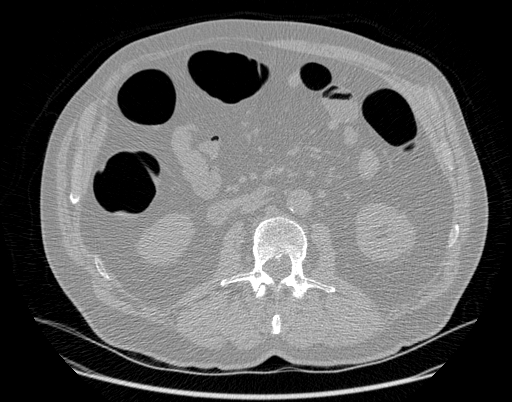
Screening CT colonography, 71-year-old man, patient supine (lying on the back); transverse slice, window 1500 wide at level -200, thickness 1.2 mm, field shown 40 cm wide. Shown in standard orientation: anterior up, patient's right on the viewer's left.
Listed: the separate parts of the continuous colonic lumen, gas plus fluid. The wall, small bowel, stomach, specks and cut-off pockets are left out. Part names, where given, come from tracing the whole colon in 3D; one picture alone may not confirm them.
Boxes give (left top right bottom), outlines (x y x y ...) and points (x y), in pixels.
The slice lies about 6 cm above the iliac crests. 4 separate pieces of colon lumen.
Ascending colon, on the patient's right, at (94 152 158 212): 3.9 cm wide, no fluid. Transverse colon, on the patient's right, at (118 70 175 124): 4.2 cm wide, gas only. Transverse colon, on the patient's right, at (188 51 267 102): 3.7 cm wide, no fluid. Descending colon, on the patient's left, at (363 89 415 145): 3.3 cm wide, no fluid.
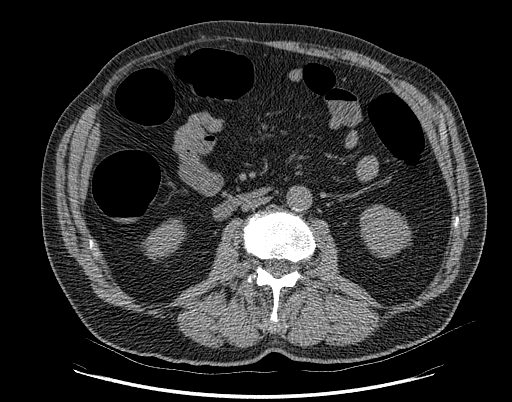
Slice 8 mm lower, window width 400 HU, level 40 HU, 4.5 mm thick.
The open lumen of the colon shows in 5 places.
Ascending colon, on the patient's right, at (93 152 159 222): 4.7 cm wide, fluid fills about 5%, untagged (20 HU), up to 6 mm deep, fluid at (114 215 136 222). Transverse colon, on the patient's right, at (116 70 173 123): 4.1 cm wide, filled with gas. Transverse colon, on the patient's right, at (178 59 186 76): 0.7 cm wide, filled with gas. Transverse colon, on the patient's right, at (191 49 251 98): 3.4 cm wide, no fluid. Descending colon, on the patient's left, at (371 95 422 157): 3.1 cm wide, gas-filled, no fluid.
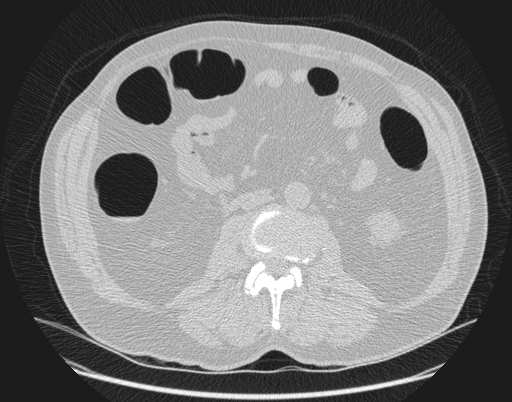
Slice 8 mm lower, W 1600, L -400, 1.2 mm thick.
4 separate pieces of colon lumen.
Ascending colon, on the patient's right, at (95 154 156 223): 4.5 cm wide, fluid fills about 5%, untagged (40 HU), up to 7 mm deep, fluid at (112 215 139 223). Transverse colon, on the patient's right, at (117 67 170 123): 3.8 cm wide, gas-filled, no fluid. Transverse colon, on the patient's right, at (170 49 244 98): 3.1 cm wide, gas only. Descending colon, on the patient's left, at (381 107 426 169): 3.0 cm wide, filled with gas.